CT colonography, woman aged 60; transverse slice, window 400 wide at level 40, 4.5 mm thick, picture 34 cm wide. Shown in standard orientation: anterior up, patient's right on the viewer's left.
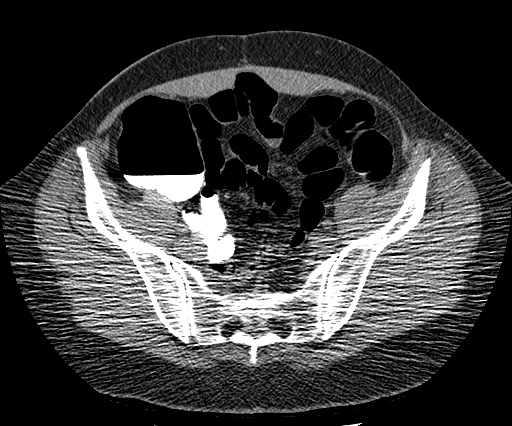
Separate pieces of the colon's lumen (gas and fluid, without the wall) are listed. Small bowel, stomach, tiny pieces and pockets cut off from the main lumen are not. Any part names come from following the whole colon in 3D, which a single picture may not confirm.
In pixels: boxes by their left, top, right and bottom edges, outlines as x,y pairs in turn, points as (x, y).
The fluid lies against the back wall of the bowel, so the patient is supine (lying on the back).
Level: about 7 cm below the iliac crests. The open lumen of the colon shows in 2 places.
1. Cecum, on the patient's right: (l=119, t=97, r=202, b=199); 5.0 cm wide; 20% of it is fluid, tagged (1040 HU), up to 20 mm deep, fluid at (l=124, t=171, r=202, b=199).
2. Junction of the sigmoid and descending colon, on the patient's left: (l=353, t=132, r=390, b=177); 2.1 cm wide; no fluid.
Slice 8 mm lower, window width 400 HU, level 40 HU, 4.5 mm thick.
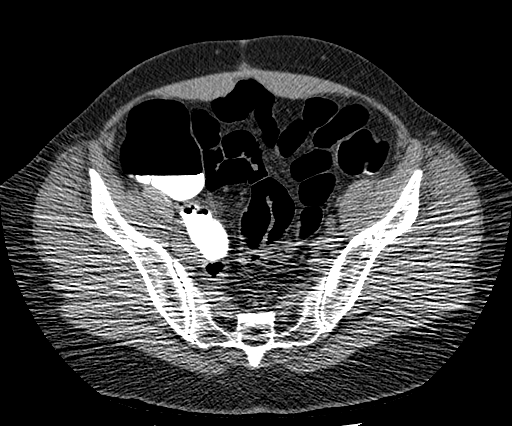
2 separate pieces of colon lumen.
1. Cecum, on the patient's right: (l=122, t=101, r=202, b=198); 4.4 cm wide; fluid fills about 20%, contrast-tagged, about 1100 HU, up to 19 mm deep, fluid at (l=131, t=171, r=202, b=198).
2. Sigmoid colon near the descending colon, on the patient's left: outline (364,130,369,133,369,140,377,148,383,144,386,145,386,148,381,158,381,163,376,169,370,169,373,159,366,158,359,163,358,171,353,173,344,168,339,156,339,150,342,145,349,142,358,133); 1.6 cm wide; gas-filled, no fluid.
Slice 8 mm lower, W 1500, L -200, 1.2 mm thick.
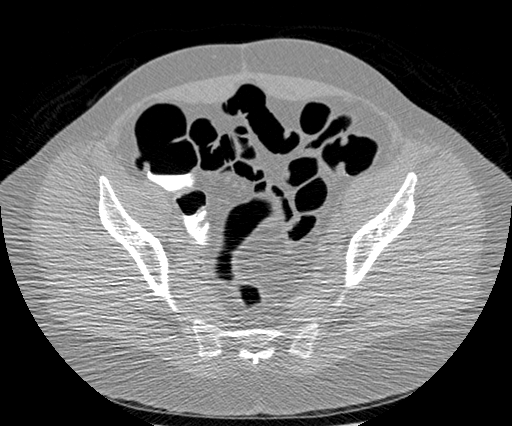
Colon lumen: 4 pieces.
1. Cecum, on the patient's right: (l=135, t=104, r=196, b=189); 2.7 cm wide; 15% of it is fluid, tagged (1060 HU), up to 13 mm deep, fluid at (l=149, t=171, r=190, b=189).
2. Sigmoid colon, near the midline: outline (254,200,266,203,269,211,267,215,261,218,246,236,240,236,243,239,239,239,238,244,233,244,235,246,232,249,223,253,229,254,229,261,220,261,218,257,224,255,221,253,230,249,226,248,228,246,225,241,229,237,225,235,225,231,229,229,225,228,231,211,237,206); 1.9 cm wide; gas-filled, no fluid.
3. Rectosigmoid region, near the midline: (l=240, t=288, r=258, b=299); 0.8 cm wide; gas only.
4. Sigmoid colon, on the patient's left: outline (350,135,367,138,376,145,369,165,356,174,347,172,346,163,343,160,331,166,323,157,323,151,327,145,339,139,339,146,343,147,349,142,348,137); 2.0 cm wide; gas only.